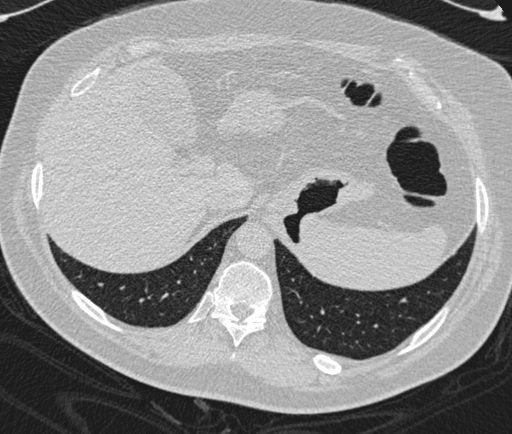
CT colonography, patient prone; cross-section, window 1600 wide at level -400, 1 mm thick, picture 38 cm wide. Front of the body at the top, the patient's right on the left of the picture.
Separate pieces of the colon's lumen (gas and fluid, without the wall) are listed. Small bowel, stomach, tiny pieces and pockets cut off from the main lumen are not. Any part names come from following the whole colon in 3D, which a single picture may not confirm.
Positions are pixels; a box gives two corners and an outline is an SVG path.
The slice lies about 19 cm above the iliac crests. Colon lumen: 3 pieces.
Transverse colon, on the patient's left, at outline M352 82L355 83L354 85L356 87L363 85L372 86L373 91L364 104L353 103L351 98L345 93L349 84Z: 1.3 cm wide, gas-filled, no fluid. Splenic flexure, on the patient's left, at outline M407 127L414 128L418 133L417 136L405 139L406 143L423 142L433 146L439 164L437 171L445 183L443 194L407 190L401 186L398 177L392 172L387 151L395 141L397 133Z: 3.3 cm wide, filled with gas. Splenic flexure, on the patient's left, at x1=405 y1=196 x2=432 y2=205: 0.6 cm wide, gas only.